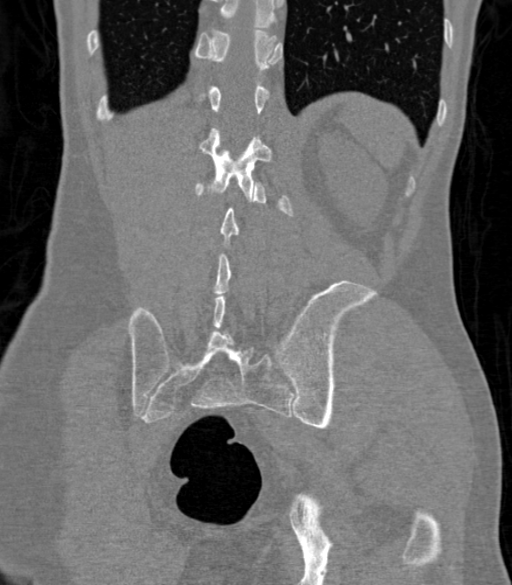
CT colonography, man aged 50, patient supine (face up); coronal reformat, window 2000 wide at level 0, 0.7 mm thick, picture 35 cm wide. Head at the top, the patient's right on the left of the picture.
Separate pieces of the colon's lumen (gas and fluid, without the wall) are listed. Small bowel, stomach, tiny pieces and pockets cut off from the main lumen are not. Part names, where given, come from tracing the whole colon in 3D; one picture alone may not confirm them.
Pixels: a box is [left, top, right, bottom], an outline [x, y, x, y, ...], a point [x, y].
The open lumen of the colon shows in one place.
| Part | Place | Width | Content |
| --- | --- | --- | --- |
| rectum | [171, 416, 260, 523] | 4.9 cm | gas only |